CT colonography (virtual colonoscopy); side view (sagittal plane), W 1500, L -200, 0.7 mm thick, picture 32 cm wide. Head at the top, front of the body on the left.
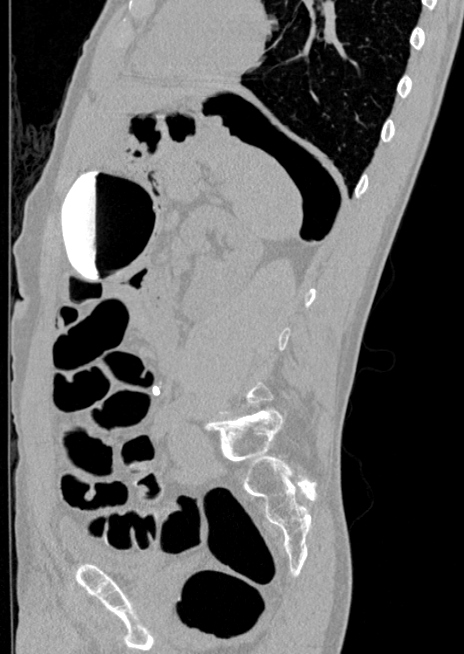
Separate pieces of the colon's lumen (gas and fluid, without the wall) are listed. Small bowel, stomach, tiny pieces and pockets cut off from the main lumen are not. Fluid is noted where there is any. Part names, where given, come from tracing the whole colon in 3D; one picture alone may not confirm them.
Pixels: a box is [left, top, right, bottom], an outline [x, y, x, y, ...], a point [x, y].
Position: prone (face down), as the fluid layers on the anterior side.
The plane lies 4 cm left of the midline. The open lumen of the colon shows in 6 places.
1. Transverse colon: [61, 171, 154, 279]; 6.1 cm wide; 40% of it is fluid, contrast-tagged, about 680 HU, up to 27 mm deep, fluid at [61, 171, 100, 279].
2. Sigmoid colon: [89, 517, 105, 536]; 0.8 cm wide.
3. Sigmoid colon: [108, 512, 154, 548]; 1.4 cm wide.
4. Sigmoid colon: [161, 496, 199, 552]; 2.4 cm wide.
5. Rectum: [177, 571, 263, 638]; 4.1 cm wide.
6. Sigmoid colon near the rectum: outline [216, 488, 229, 491, 262, 538, 274, 569, 268, 582, 256, 582, 221, 562, 211, 551, 204, 500, 210, 490]; 3.4 cm wide.